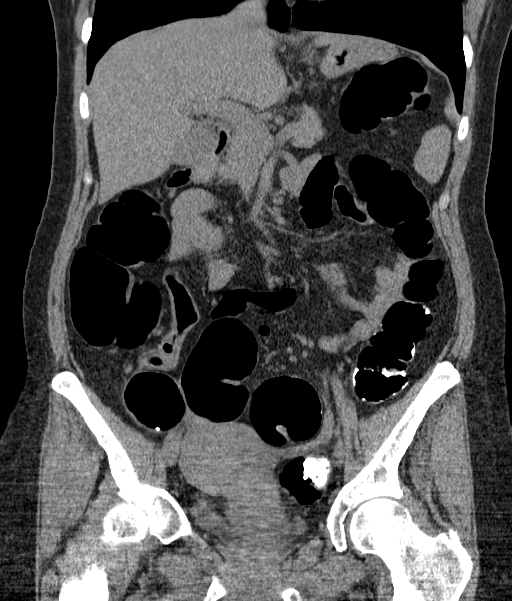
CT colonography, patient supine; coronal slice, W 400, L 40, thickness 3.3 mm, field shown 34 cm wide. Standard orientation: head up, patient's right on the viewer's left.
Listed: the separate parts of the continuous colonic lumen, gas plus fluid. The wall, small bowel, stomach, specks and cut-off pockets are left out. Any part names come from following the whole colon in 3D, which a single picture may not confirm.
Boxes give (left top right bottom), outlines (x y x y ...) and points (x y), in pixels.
Colon lumen: 11 pieces.
| Part | Side | Place | Width | Content |
| --- | --- | --- | --- | --- |
| ascending colon | on the patient's right | (71 248 158 345) | 3.5 cm | no fluid |
| ascending colon | on the patient's right | outline (130 193 139 193 153 202 149 216 163 220 168 241 154 258 139 258 126 264 92 247 87 241 94 226 106 227 101 218 108 206 130 205 124 200) | 3.4 cm | no fluid |
| cecum | on the patient's right | (126 373 182 427) | 3.2 cm | no fluid |
| sigmoid colon | on the patient's right | (183 320 255 419) | 3.6 cm | gas-filled, no fluid |
| sigmoid colon | near the midline | (253 378 319 441) | 3.0 cm | gas-filled, no fluid |
| sigmoid colon | on the patient's left | outline (317 455 326 455 327 465 324 467 326 470 325 480 317 483 312 478 303 477 302 481 305 483 307 481 305 483 307 488 311 488 312 492 318 494 318 496 312 500 301 501 297 498 294 491 284 482 285 467 295 460 304 460 307 458 311 460) | 1.5 cm | about 45% fluid, contrast-tagged, about 870 HU, fluid at (303 455 327 483) |
| left colic (splenic) flexure | on the patient's left | outline (400 59 411 60 420 67 425 76 423 85 418 89 410 87 405 90 409 100 403 101 402 110 385 116 378 112 375 114 377 122 372 127 362 127 342 106 351 84 366 67 385 66) | 3.1 cm | gas only |
| descending colon | on the patient's left | outline (361 159 375 160 384 165 383 177 392 172 401 173 424 200 427 215 421 221 427 223 431 230 423 242 427 250 413 256 396 240 396 231 407 222 405 218 391 225 372 215 368 200 360 194 353 175 354 166) | 3.0 cm | filled with gas |
| junction of the sigmoid and descending colon | on the patient's left | outline (361 369 366 372 375 371 389 381 391 378 400 377 404 379 404 382 399 387 386 394 383 398 369 399 364 395 360 395 357 390 356 376) | 1.8 cm | gas, with bright residue at its wall |
| junction of the sigmoid and descending colon | on the patient's left | outline (400 302 419 307 422 316 428 317 422 333 411 342 409 357 394 358 404 365 403 368 389 362 359 365 359 358 363 357 364 349 379 347 372 338 388 331 383 322 392 308) | 2.5 cm | gas-filled; some tagged residue lies along the wall |
| descending colon | on the patient's left | (406 261 436 299) | 1.5 cm | gas only |